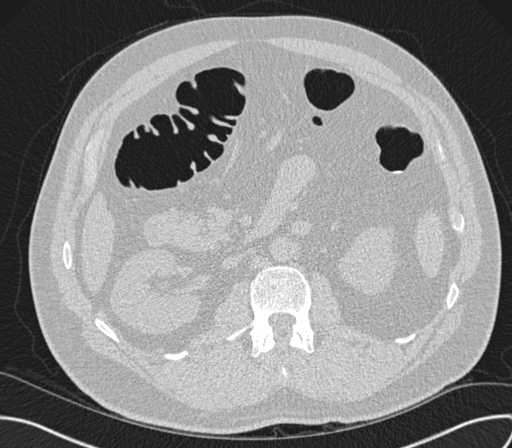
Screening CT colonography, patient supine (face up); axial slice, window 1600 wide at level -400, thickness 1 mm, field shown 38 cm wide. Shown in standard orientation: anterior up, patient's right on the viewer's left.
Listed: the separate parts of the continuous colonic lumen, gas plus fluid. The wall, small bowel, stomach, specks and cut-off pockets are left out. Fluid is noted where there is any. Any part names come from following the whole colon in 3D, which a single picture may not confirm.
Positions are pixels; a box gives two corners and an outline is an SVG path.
Height: about 9 cm above the top of the iliac crests. 3 separate pieces of colon lumen.
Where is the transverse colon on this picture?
Stretch from the transverse colon to the ascending colon, on the patient's right, outline M219 68L243 77L242 84L234 79L232 84L244 98L238 114L223 115L234 124L208 117L231 129L223 141L206 135L222 152L214 159L204 150L209 164L198 171L192 160V175L174 186L137 187L130 177L124 185L115 167L124 138L132 132L138 139L142 125L145 133L159 136L151 123L156 115L168 117L174 134L179 129L173 115L192 131L195 124L180 108L193 115L199 110L180 103L177 90L183 82L195 90L197 74Z, 4.0 cm wide; on the patient's left, x1=304 y1=69 x2=353 y2=109, 2.7 cm wide.
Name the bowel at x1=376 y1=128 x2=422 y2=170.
Descending colon, 2.6 cm wide.
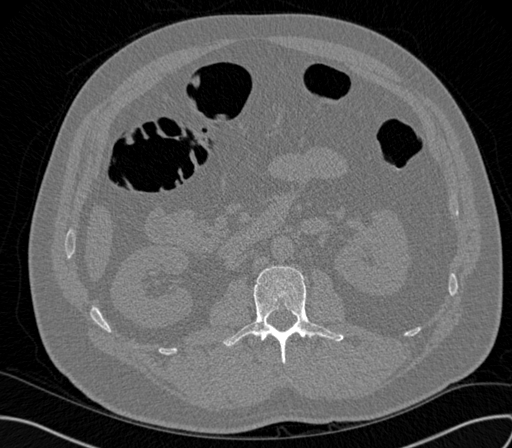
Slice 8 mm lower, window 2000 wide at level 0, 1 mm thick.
The open lumen of the colon shows in 5 places.
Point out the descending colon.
On the patient's left, outline M393 119L408 126L416 139L421 142V147L399 167L394 161L392 162L385 158L381 143L377 137L383 124Z, 2.7 cm wide.
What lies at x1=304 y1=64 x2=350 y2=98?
Transverse colon, 2.2 cm wide.
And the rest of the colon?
Hepatic flexure running into the ascending colon, on the patient's right, outline M150 122L154 124L155 133L163 139L180 141L189 137L186 130L189 131L192 137L189 145L201 146L206 157L199 163L190 147L188 157L193 171L185 178L179 166L176 172L181 183L176 178L174 187L169 189L161 185L157 191L139 190L124 175L121 177L124 184L120 185L109 176L111 160L113 163L116 161L112 157L114 145L123 138L125 145H132L138 128L142 138L147 140L150 136L143 125Z, 3.7 cm wide.
Hepatic flexure, on the patient's right, x1=158 y1=118 x2=180 y2=135, 1.0 cm wide.
Transverse colon near the hepatic flexure, on the patient's right, x1=187 y1=63 x2=251 y2=118, 3.6 cm wide.
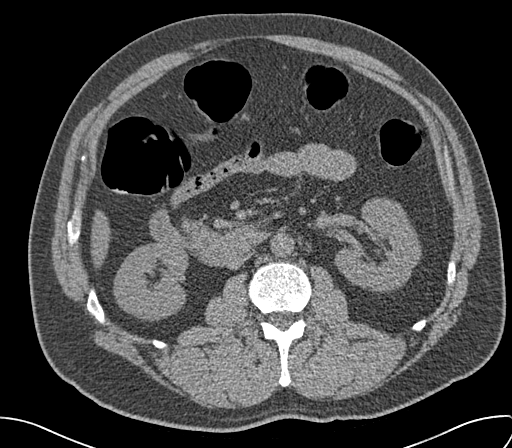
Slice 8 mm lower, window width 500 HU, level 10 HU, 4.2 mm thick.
The open lumen of the colon shows in 4 places.
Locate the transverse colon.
On the patient's right, x1=185 y1=62 x2=250 y2=120, 3.5 cm wide; on the patient's left, x1=308 y1=69 x2=337 y2=108, 2.0 cm wide.
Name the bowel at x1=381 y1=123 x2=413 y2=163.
Descending colon, 2.2 cm wide.
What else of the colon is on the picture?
Ascending colon near the hepatic flexure, on the patient's right, x1=102 y1=118 x2=187 y2=192, 3.6 cm wide.